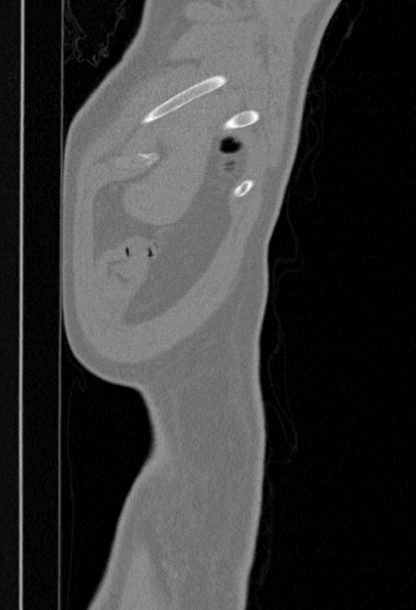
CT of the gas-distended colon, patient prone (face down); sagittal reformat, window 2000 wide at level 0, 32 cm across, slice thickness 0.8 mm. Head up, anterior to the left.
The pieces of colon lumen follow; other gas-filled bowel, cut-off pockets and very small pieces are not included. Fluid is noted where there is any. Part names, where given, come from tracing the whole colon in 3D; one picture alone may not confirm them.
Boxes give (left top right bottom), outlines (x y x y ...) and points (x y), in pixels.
The plane lies 16 cm right of the midline. The open lumen of the colon shows in one place.
1. Right colic (hepatic) flexure: (222 139 238 151); 0.8 cm wide.